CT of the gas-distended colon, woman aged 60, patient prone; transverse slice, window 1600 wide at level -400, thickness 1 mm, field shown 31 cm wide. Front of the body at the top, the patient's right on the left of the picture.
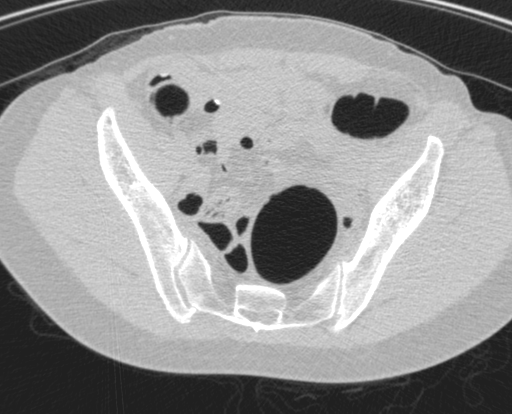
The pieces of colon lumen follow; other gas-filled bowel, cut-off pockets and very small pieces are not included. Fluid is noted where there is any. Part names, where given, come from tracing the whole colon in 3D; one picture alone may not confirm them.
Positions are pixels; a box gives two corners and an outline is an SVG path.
Height: about 7 cm below the top of the iliac crests. 3 separate pieces of colon lumen.
1. Cecum, on the patient's right: x1=156 y1=86 x2=186 y2=114; 1.6 cm wide.
2. Upper rectum or lowest sigmoid colon: x1=252 y1=186 x2=335 y2=282; 4.5 cm wide.
3. Transverse colon, on the patient's left: x1=333 y1=94 x2=407 y2=137; 2.2 cm wide.